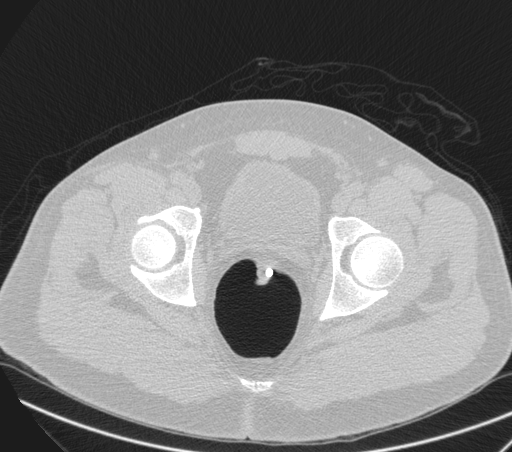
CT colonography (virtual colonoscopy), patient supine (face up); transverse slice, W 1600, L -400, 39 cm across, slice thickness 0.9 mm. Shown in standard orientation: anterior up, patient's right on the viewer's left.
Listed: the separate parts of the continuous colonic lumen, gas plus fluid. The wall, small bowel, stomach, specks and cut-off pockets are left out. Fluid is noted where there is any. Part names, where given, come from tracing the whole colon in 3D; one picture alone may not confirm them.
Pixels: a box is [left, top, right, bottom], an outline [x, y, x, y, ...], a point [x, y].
The slice lies about 15 cm below the iliac crests. One piece of colon lumen.
| Part | Side | Place | Width | Content |
| --- | --- | --- | --- | --- |
| rectum | near the midline | [215, 260, 299, 356] | 5.4 cm | gas, with bright residue at its wall |
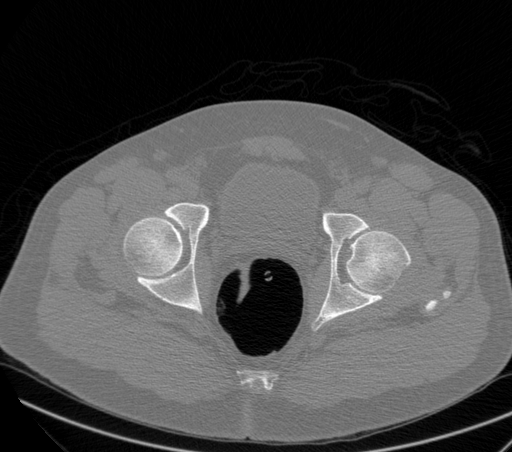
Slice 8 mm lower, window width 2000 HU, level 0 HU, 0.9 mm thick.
One piece of colon lumen.
| Part | Side | Place | Width |
| --- | --- | --- | --- |
| rectum | near the midline | [219, 259, 302, 355] | 4.5 cm |
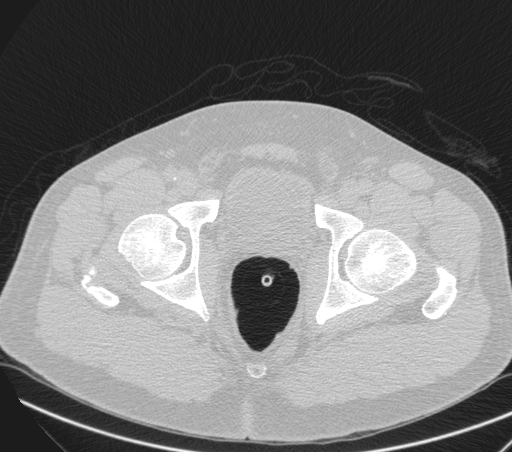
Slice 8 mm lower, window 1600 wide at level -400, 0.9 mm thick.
Colon lumen: one piece.
| Part | Side | Place | Width |
| --- | --- | --- | --- |
| rectum | near the midline | [232, 257, 298, 350] | 4.8 cm |